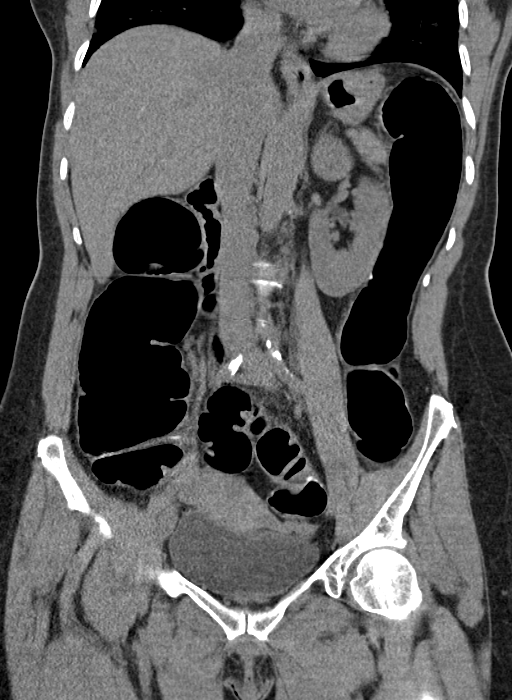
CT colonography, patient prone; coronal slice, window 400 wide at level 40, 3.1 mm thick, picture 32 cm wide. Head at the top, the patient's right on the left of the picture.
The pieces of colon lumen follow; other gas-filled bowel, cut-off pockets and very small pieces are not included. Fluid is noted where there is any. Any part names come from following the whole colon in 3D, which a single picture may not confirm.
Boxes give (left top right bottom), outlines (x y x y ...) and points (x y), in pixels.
Colon lumen: 8 pieces.
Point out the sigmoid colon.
Near the midline, outline (222 389 237 390 249 407 243 407 237 412 242 424 233 421 230 425 231 432 242 435 249 445 248 461 238 470 228 470 215 465 215 440 203 439 199 434 200 418 212 414 210 399), 2.1 cm wide; near the midline, outline (273 430 280 430 287 435 285 444 287 448 297 447 296 453 290 457 277 472 270 471 263 464 258 453 259 441), 1.8 cm wide; on the patient's left, outline (311 482 323 491 325 497 323 507 320 511 309 513 308 515 297 511 284 511 274 503 275 495 282 493 284 493 284 497 289 503 294 502), 1.6 cm wide.
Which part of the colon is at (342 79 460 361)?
Descending colon running into the splenic flexure, 4.3 cm wide.
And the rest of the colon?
Ascending colon near the cecum, on the patient's right, (79 278 195 449), 5.2 cm wide.
Cecum near the ascending colon, on the patient's right, outline (158 447 176 448 179 450 179 455 170 465 160 462 157 466 160 475 151 483 138 485 122 480 119 476 113 481 107 481 101 479 93 469 95 463 101 459), 2.1 cm wide.
Hepatic flexure, on the patient's right, (114 200 200 270), 3.8 cm wide.
Sigmoid-descending junction, on the patient's left, (349 371 410 458), 3.4 cm wide.